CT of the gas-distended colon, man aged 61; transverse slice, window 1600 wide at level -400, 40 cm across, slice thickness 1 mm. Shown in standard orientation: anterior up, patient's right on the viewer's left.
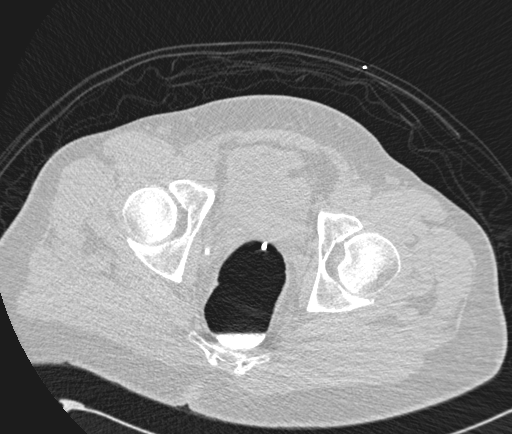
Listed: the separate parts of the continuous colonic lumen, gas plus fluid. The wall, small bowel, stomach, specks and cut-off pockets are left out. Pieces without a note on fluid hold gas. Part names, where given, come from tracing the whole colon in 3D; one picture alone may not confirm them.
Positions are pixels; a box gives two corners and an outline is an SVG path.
The fluid lies against the posterior wall of the bowel, so the patient is supine.
The slice lies about 14 cm below the iliac crests. The open lumen of the colon shows in one place.
| Part | Side | Place | Width | Content |
| --- | --- | --- | --- | --- |
| rectum | near the midline | x1=205 y1=241 x2=284 y2=348 | 5.0 cm | fluid fills about 10%, tagged bright, near 1070 HU, up to 14 mm deep, fluid at x1=214 y1=331 x2=265 y2=348 |